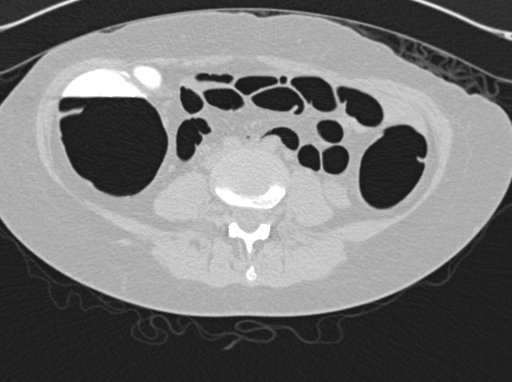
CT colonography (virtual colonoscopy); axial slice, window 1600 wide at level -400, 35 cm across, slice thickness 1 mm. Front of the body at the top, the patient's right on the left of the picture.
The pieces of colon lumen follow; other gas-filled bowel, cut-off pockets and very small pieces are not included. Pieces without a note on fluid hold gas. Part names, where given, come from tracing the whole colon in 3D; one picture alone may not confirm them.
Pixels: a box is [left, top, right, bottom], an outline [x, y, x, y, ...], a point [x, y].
The fluid lies against the anterior wall of the bowel, so the patient is prone (lying on the front).
Level: at the top of the iliac crests. Colon lumen: 2 pieces.
1. Stretch from the ascending colon to the cecum, on the patient's right: [59, 69, 166, 195]; 6.4 cm wide; about 20% fluid, contrast-tagged, about 460 HU, up to 21 mm deep, fluid at [61, 69, 145, 99].
2. Descending colon near the sigmoid colon, on the patient's left: [360, 125, 426, 207]; 4.0 cm wide.